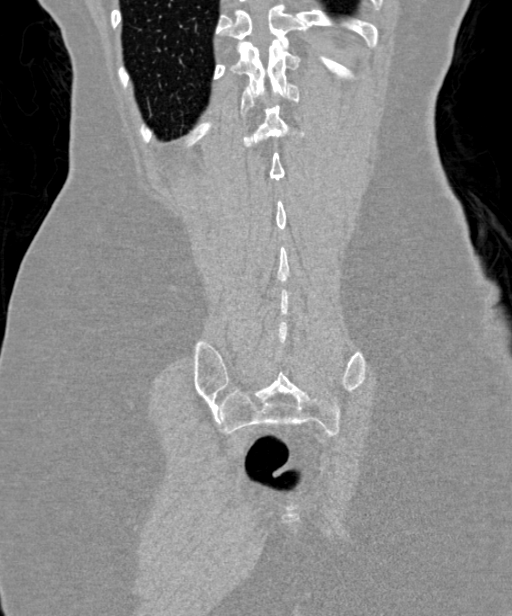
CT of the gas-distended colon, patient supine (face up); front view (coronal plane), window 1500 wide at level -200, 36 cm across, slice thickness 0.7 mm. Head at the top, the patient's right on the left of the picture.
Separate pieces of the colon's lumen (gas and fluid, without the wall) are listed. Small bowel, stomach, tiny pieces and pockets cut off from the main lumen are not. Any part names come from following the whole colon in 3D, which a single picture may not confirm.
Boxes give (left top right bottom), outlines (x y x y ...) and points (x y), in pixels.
Colon lumen: one piece.
Colon, near the midline, at outline (268 436 278 440 287 449 286 461 273 470 271 475 275 479 283 473 294 472 296 478 294 484 288 486 289 488 279 489 254 480 246 469 245 462 249 450 258 439): 2.4 cm wide, no fluid.